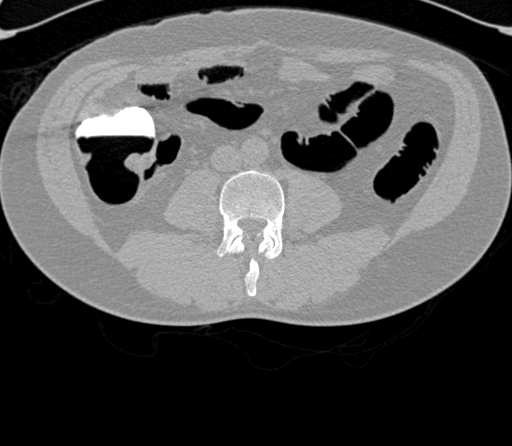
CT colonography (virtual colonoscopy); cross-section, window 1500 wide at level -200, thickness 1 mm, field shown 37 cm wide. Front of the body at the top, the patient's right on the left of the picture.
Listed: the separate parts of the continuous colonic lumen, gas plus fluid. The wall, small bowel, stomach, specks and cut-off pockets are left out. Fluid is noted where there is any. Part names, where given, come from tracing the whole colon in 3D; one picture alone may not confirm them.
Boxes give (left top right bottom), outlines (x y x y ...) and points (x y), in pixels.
Position: prone, as the fluid layers on the anterior side.
Height: about 2 cm above the top of the iliac crests. 2 separate pieces of colon lumen.
| Part | Side | Place | Width | Content |
| --- | --- | --- | --- | --- |
| cecum near the ascending colon | on the patient's right | outline (132 106 145 109 151 117 152 142 148 150 130 152 122 161 123 166 137 176 133 195 123 202 107 202 92 186 86 167 92 153 81 149 77 128 88 118 112 116) | 3.4 cm | fluid fills about 40%, tagged bright, near 1150 HU, up to 25 mm deep, fluid at (77 106 153 139) |
| descending colon | on the patient's left | outline (418 123 429 124 435 132 437 145 432 147 434 157 430 163 426 161 421 167 424 174 419 172 416 182 392 201 376 192 374 180 378 172 394 156 401 155 399 151 403 151 407 146 404 142 406 135) | 2.4 cm | gas |